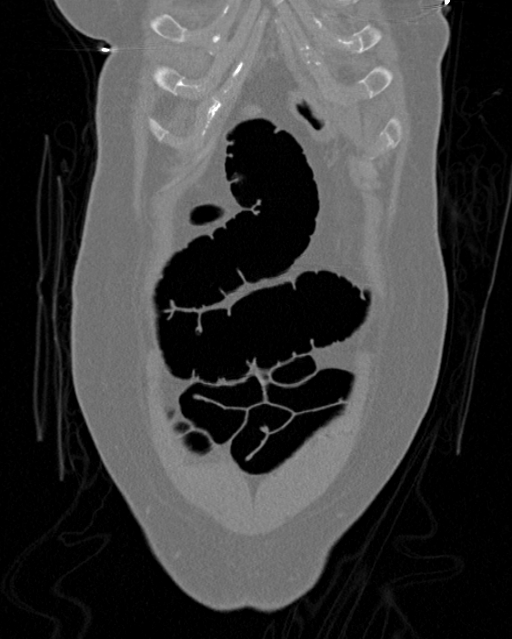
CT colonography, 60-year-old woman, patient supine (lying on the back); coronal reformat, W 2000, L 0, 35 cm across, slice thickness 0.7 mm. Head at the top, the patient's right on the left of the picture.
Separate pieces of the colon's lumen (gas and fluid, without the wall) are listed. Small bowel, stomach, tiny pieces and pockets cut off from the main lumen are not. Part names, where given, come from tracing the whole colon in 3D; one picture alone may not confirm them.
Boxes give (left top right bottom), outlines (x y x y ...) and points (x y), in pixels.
The open lumen of the colon shows in 2 places.
1. Transverse colon, across the midline: outline (258 119 270 122 274 134 283 130 293 137 311 170 318 210 307 245 274 276 247 281 237 267 242 283 226 292 219 286 218 302 188 307 170 298 161 311 169 313 165 319 175 311 196 313 199 335 203 313 226 310 230 317 238 300 286 283 295 290 297 278 308 271 344 278 362 300 368 293 365 314 342 340 315 346 310 338 309 351 292 351 268 368 259 367 254 356 245 360 248 369 238 378 218 376 210 382 194 368 189 377 180 377 160 346 156 289 169 262 189 243 200 236 213 240 215 230 226 229 242 211 260 212 255 210 260 198 250 206 238 202 231 184 243 177 234 171 228 179 225 165 234 155 227 153 235 142 229 134); 4.9 cm wide; gas-filled, no fluid.
2. Ascending colon, on the patient's right: (187 433 208 451); 1.1 cm wide; gas-filled, no fluid.